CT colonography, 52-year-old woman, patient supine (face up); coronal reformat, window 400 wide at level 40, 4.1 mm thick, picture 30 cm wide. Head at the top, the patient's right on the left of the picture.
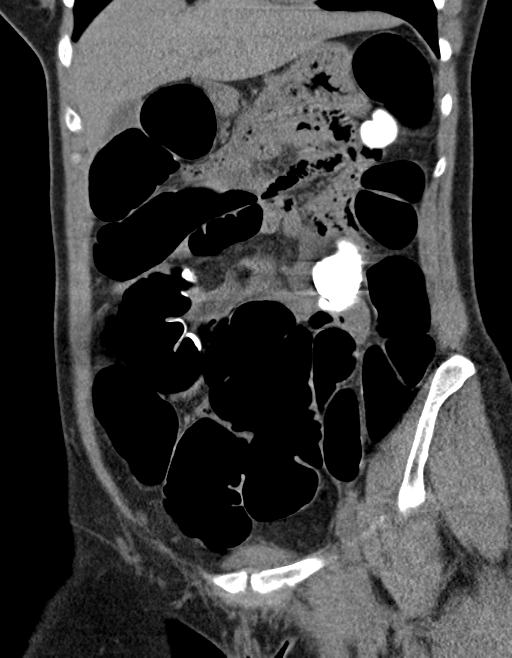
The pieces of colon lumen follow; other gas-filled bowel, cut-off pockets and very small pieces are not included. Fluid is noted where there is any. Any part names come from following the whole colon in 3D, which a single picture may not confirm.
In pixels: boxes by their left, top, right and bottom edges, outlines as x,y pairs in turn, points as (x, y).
Colon lumen: 16 pieces.
1. Loop of colon, on the patient's right: outline (130,130,139,131,146,141,163,150,175,162,175,167,124,215,118,219,102,219,92,205,92,167,109,143); 3.7 cm wide.
2. Loop of colon, on the patient's right: outline (199,192,208,195,210,211,161,260,128,277,108,275,99,267,95,250,102,243,99,233,107,225,123,224,161,195); 3.0 cm wide.
3. Loop of colon, on the patient's right: outline (112,367,134,375,173,411,174,439,164,473,158,480,140,477,97,414,96,382,100,374); 3.8 cm wide.
4. Loop of colon, on the patient's right: (l=117, t=276, r=198, b=391); 3.1 cm wide; a little fluid, tagged (460 HU), fluid at (l=181, t=334, r=198, b=350).
5. Loop of colon, on the patient's right: (l=142, t=86, r=214, b=156); 3.5 cm wide.
6. Loop of colon, near the midline: outline (262,302,291,314,293,324,282,340,295,329,309,336,304,411,318,425,320,462,292,455,295,464,315,475,314,489,295,510,271,519,248,510,247,474,240,471,237,484,224,486,237,494,239,501,227,505,242,509,248,530,236,544,210,546,173,514,165,489,178,445,200,420,246,446,254,443,255,430,234,428,234,420,213,404,212,390,227,384,232,373,209,383,206,366,222,322,229,328,240,307); 4.6 cm wide.
7. Loop of colon, on the patient's left: (l=314, t=254, r=359, b=308); 2.5 cm wide; filled with fluid, tagged bright, near 3060 HU.
8. Loop of colon, on the patient's left: (l=315, t=330, r=353, b=402); 1.9 cm wide.
9. Loop of colon, on the patient's left: (l=325, t=393, r=359, b=478); 2.0 cm wide.
10. Loop of colon, on the patient's left: (l=354, t=35, r=429, b=116); 3.7 cm wide.
11. Loop of colon, on the patient's left: (l=356, t=191, r=415, b=245); 2.4 cm wide.
12. Loop of colon, on the patient's left: (l=362, t=113, r=394, b=145); 1.6 cm wide; fluid-filled, almost no gas, tagged (1010 HU).
13. Loop of colon, on the patient's left: (l=363, t=162, r=422, b=198); 1.8 cm wide.
14. Loop of colon, on the patient's left: (l=363, t=349, r=405, b=434); 2.2 cm wide; almost all gas.
15. Loop of colon, on the patient's left: (l=369, t=259, r=427, b=333); 3.1 cm wide.
16. Loop of colon, on the patient's left: outline (420,336,429,337,432,343,432,354,416,383,409,384,389,353,387,345); 2.0 cm wide.